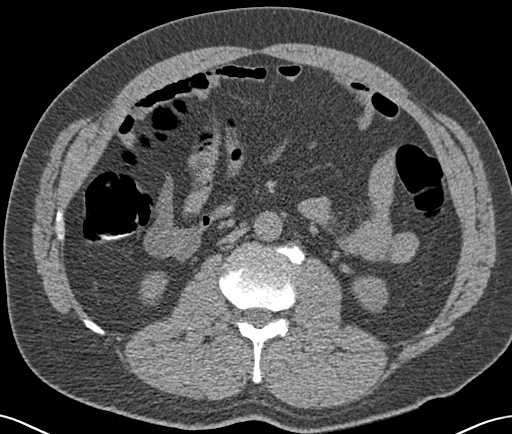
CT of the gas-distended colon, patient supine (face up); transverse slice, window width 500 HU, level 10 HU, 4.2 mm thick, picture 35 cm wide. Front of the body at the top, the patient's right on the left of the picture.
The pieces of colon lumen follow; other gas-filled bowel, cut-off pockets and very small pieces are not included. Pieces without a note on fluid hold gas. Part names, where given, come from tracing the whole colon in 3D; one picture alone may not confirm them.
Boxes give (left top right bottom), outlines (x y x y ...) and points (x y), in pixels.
The slice lies about 6 cm above the iliac crests. The open lumen of the colon shows in 3 places.
| Part | Side | Place | Width | Content |
| --- | --- | --- | --- | --- |
| ascending colon | on the patient's right | outline (100 177 101 187 108 192 113 192 117 188 115 177 119 182 124 180 123 177 129 178 146 202 147 219 141 223 137 206 134 210 134 218 128 220 133 228 124 230 123 233 126 234 121 237 114 237 119 234 116 230 106 230 87 207 88 190) | 2.5 cm | a little fluid, tagged bright, near 250 HU, fluid at (114 232 126 238) |
| descending colon | on the patient's left | (397 146 441 190) | 2.2 cm | gas |
| descending colon | on the patient's left | (416 191 441 209) | 0.9 cm | gas |